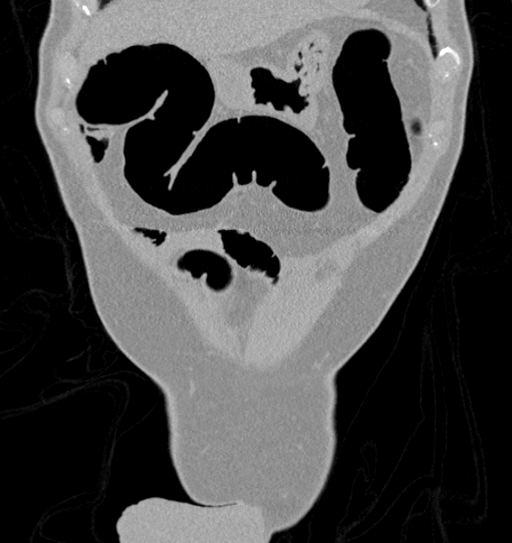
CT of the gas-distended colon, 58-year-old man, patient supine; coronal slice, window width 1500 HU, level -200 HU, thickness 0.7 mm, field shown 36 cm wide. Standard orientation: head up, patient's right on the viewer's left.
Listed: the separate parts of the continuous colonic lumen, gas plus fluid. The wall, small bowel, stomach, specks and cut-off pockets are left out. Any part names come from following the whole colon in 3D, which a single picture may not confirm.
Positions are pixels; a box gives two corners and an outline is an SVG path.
Colon lumen: 3 pieces.
1. Transverse colon running into the hepatic flexure, across the midline: outline M157 44L194 58L213 90L208 117L162 174L169 175L168 191L217 123L269 117L302 132L322 156L321 167L328 171L322 207H290L273 192L277 181L259 184L255 170L242 184L233 171L232 186L210 207L171 213L144 200L125 176L126 135L137 123L156 118L169 91L143 115L120 124L87 121L77 98L99 61L106 65L111 54Z; 4.4 cm wide; gas-filled, no fluid.
2. Sigmoid colon, on the patient's right: outline M194 250L209 251L225 260L229 268L230 277L224 286L215 288L207 282L208 274L206 272L196 277L192 275L189 269L179 266V261L187 252Z; 1.7 cm wide; gas-filled, no fluid.
3. Transverse colon near the left colic (splenic) flexure, on the patient's left: outline M373 29L389 45L388 54L381 61L386 63L399 103L410 159L406 182L380 211L367 207L360 198L356 182L361 168H352L347 161L349 140L356 135L348 133L344 126L345 117L333 81L334 66L349 36Z; 4.0 cm wide; gas-filled, no fluid.